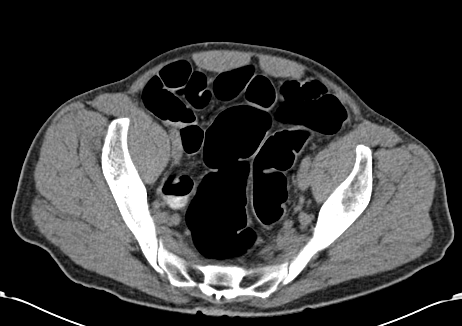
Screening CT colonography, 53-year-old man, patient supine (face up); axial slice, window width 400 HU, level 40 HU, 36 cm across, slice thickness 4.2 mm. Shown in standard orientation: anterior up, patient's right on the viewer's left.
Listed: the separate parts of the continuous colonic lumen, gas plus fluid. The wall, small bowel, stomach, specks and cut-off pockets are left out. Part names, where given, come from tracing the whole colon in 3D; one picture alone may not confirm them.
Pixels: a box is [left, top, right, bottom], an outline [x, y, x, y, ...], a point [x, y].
Level: about 9 cm below the iliac crests. 4 separate pieces of colon lumen.
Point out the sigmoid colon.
Sigmoid colon near the rectum, near the midline, outline [236, 107, 252, 108, 266, 114, 269, 120, 254, 150, 234, 160, 245, 163, 247, 168, 243, 187, 245, 223, 234, 233, 238, 236, 250, 230, 253, 237, 239, 249, 206, 254, 195, 241, 188, 212, 205, 178, 221, 170, 205, 160, 206, 133, 220, 114], 4.0 cm wide, no fluid; on the patient's left, [254, 170, 285, 223], 2.4 cm wide, gas only; on the patient's left, outline [284, 131, 302, 133, 305, 135, 297, 150, 293, 146, 290, 147, 289, 149, 293, 156, 290, 165, 286, 168, 279, 168, 273, 165, 257, 168, 255, 162, 256, 158, 266, 142, 277, 133], 2.2 cm wide, gas-filled, no fluid; on the patient's left, outline [326, 96, 333, 96, 345, 113, 345, 117, 334, 132, 321, 131, 299, 119, 291, 118, 284, 111, 286, 104, 292, 104, 299, 108, 302, 105, 317, 103], 2.4 cm wide, gas only.
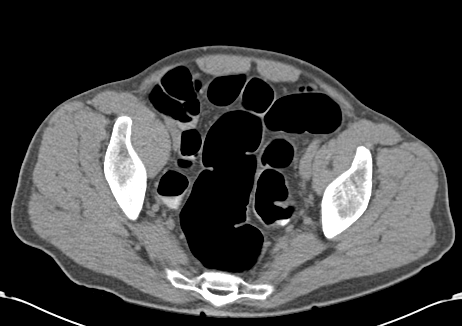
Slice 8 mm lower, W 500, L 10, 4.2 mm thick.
The open lumen of the colon shows in 4 places.
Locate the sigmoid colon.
Stretch from the rectum to the sigmoid colon, near the midline, [181, 112, 261, 269], 4.2 cm wide, gas only; on the patient's left, outline [266, 170, 281, 175, 282, 183, 286, 190, 286, 194, 282, 199, 272, 199, 270, 203, 282, 210, 290, 210, 288, 216, 278, 217, 270, 222, 266, 222, 256, 209, 258, 182], 2.0 cm wide, no fluid; on the patient's left, [263, 141, 292, 166], 1.8 cm wide, no fluid; on the patient's left, [265, 94, 339, 132], 3.0 cm wide, no fluid.
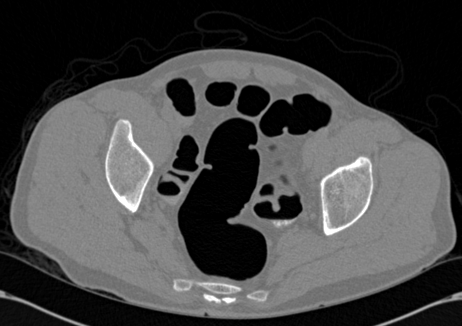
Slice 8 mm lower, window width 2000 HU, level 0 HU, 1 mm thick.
4 separate pieces of colon lumen.
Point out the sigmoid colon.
On the patient's left, outline [296, 195, 301, 206, 301, 210, 293, 217, 293, 221, 289, 224, 280, 226, 271, 224, 265, 221, 263, 216, 258, 215, 254, 209, 257, 204, 269, 202, 272, 211, 276, 213, 281, 208, 279, 202, 281, 196, 292, 197], 1.5 cm wide, fluid fills about 20%, tagged bright, near 290 HU, up to 7 mm deep, fluid at [264, 218, 294, 226]; on the patient's left, [260, 94, 330, 136], 2.5 cm wide, gas only; on the patient's left, [260, 185, 272, 194], 0.7 cm wide, filled with gas.
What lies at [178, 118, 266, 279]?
Rectum near the sigmoid colon, 4.2 cm wide, no fluid.